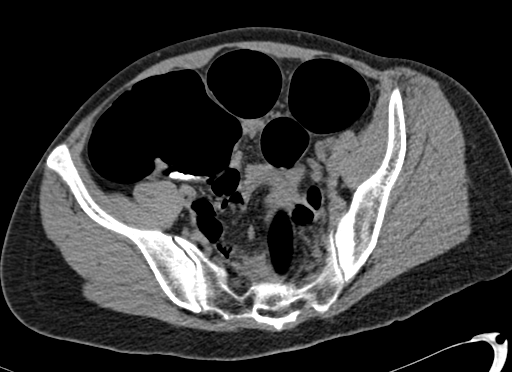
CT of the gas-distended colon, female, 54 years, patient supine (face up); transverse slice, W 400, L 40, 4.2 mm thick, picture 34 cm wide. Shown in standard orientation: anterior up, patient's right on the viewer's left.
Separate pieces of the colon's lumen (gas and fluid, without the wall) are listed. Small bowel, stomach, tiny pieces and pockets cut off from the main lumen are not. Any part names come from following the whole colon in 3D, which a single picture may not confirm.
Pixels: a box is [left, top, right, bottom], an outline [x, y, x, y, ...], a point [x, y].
Height: about 8 cm below the top of the iliac crests. Colon lumen: 5 pieces.
| Part | Side | Place | Width | Content |
| --- | --- | --- | --- | --- |
| cecum near the ascending colon | on the patient's right | [90, 71, 240, 181] | 5.4 cm | under 5% fluid, tagged (700 HU), up to 6 mm deep, fluid at [170, 170, 197, 178] |
| transverse colon | near the midline | [208, 51, 280, 117] | 4.1 cm | filled with gas |
| sigmoid colon | near the midline | [262, 119, 307, 165] | 2.8 cm | no fluid |
| rectosigmoid region | near the midline | [271, 220, 288, 262] | 1.1 cm | gas-filled, no fluid |
| transverse colon | on the patient's left | [290, 60, 367, 131] | 4.5 cm | no fluid |